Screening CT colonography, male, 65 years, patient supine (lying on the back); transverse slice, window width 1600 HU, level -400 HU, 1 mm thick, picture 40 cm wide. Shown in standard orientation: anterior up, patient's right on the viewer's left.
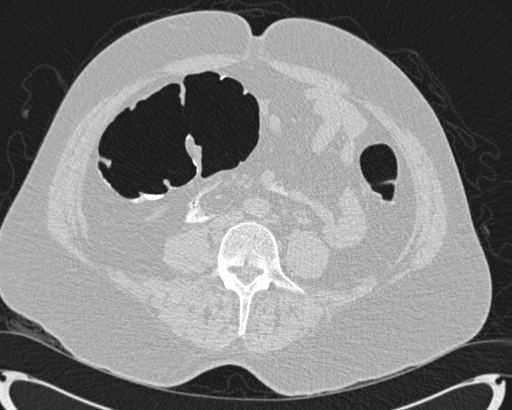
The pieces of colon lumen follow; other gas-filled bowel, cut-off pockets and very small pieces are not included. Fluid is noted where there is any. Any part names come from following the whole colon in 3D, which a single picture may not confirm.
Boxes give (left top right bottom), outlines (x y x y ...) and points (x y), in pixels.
Level: at the top of the iliac crests. The open lumen of the colon shows in 2 places.
| Part | Side | Place | Width | Content |
| --- | --- | --- | --- | --- |
| stretch from the ascending colon to the cecum | on the patient's right | outline (205 72 217 74 220 81 235 80 243 95 248 93 255 99 258 135 253 148 235 166 202 176 203 149 188 132 183 144 195 167 190 179 176 186 163 178 167 189 159 198 142 198 140 190 136 201 122 195 99 167 100 162 108 169 112 164 110 158 99 153 108 126 126 108 132 111 139 101 170 84 179 86 178 97 183 107 185 77) | 5.8 cm | a little fluid, contrast-tagged, about 780 HU, up to 6 mm deep, fluid at (142 192 162 199) |
| descending colon near the sigmoid colon | on the patient's left | (360 144 396 199) | 2.7 cm | gas |